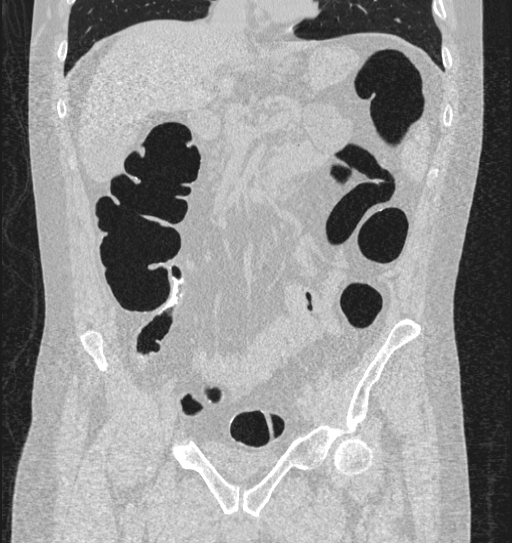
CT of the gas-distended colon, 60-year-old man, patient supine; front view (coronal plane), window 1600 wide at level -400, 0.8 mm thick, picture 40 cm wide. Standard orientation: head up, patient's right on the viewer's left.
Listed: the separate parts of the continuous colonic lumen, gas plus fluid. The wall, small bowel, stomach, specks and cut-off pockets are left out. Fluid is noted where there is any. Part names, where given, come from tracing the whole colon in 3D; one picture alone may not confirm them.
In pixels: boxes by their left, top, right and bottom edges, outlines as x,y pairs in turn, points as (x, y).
7 separate pieces of colon lumen.
| Part | Side | Place | Width | Content |
| --- | --- | --- | --- | --- |
| stretch from the hepatic flexure to the upper cecum or lowest ascending colon | on the patient's right | outline (165,123,177,123,189,130,190,139,184,143,189,149,193,145,196,148,199,164,196,177,179,184,189,187,189,193,174,196,186,203,179,221,138,214,173,228,180,244,172,257,146,266,149,270,166,270,169,290,165,300,151,309,129,309,121,305,106,278,107,267,100,247,108,232,99,227,97,203,108,197,120,205,111,192,115,177,125,175,135,184,142,181,126,171,125,161,134,152,143,158,147,136) | 4.1 cm | gas-filled; some tagged residue lies along the wall |
| sigmoid colon | on the patient's right | (l=208, t=388, r=219, b=401) | 0.8 cm | gas |
| sigmoid colon | near the midline | (l=231, t=411, r=268, b=446) | 2.5 cm | gas |
| sigmoid colon | near the midline | (l=272, t=415, r=283, b=436) | 0.9 cm | gas |
| junction of the sigmoid and descending colon | on the patient's left | (l=341, t=284, r=381, b=327) | 2.9 cm | gas |
| descending colon running into the left colic (splenic) flexure | on the patient's left | (l=355, t=50, r=423, b=142) | 3.7 cm | gas |
| descending colon | on the patient's left | (l=358, t=208, r=407, b=262) | 3.5 cm | gas |